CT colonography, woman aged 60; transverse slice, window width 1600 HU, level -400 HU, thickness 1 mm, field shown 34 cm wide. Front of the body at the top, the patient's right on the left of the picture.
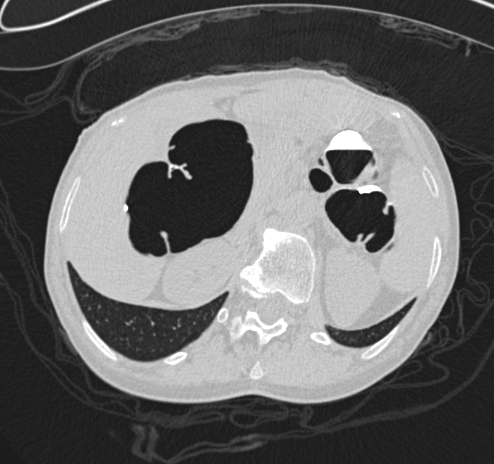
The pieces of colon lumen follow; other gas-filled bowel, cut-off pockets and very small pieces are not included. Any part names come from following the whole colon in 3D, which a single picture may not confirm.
Positions are pixels; a box gives two corners and an outline is an SVG path.
Patient prone: fluid settles along the anterior wall.
The slice lies about 9 cm above the iliac crests. The open lumen of the colon shows in 4 places.
1. Stretch from the transverse colon to the ascending colon, on the patient's right: x1=126 y1=120 x2=252 y2=255; 4.4 cm wide; gas-filled; some tagged residue lies along the wall.
2. Splenic flexure, on the patient's left: x1=309 y1=169 x2=331 y2=191; 1.3 cm wide; gas-filled, no fluid.
3. Descending colon running into the splenic flexure, on the patient's left: outline M363 186L377 187L385 197L381 212L387 215L390 206L394 216L391 236L375 251L366 248V243L375 235L374 231L363 239L362 232L355 236V240L348 239L330 219L325 206L336 192L354 191Z; 3.0 cm wide; 5% of it is fluid, tagged bright, near 2300 HU, up to 5 mm deep, fluid at x1=355 y1=186 x2=379 y2=193.
4. Splenic flexure, on the patient's left: x1=326 y1=130 x2=371 y2=183; 2.7 cm wide; about 35% fluid, tagged bright, near 2650 HU, up to 15 mm deep, fluid at x1=327 y1=130 x2=370 y2=151.